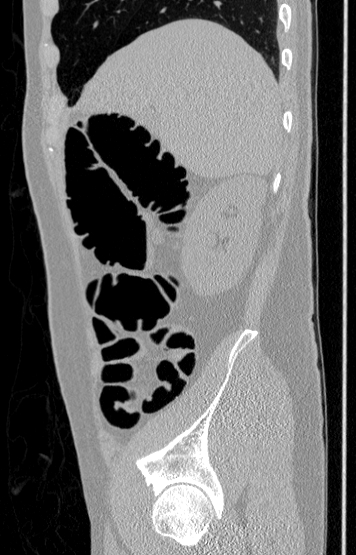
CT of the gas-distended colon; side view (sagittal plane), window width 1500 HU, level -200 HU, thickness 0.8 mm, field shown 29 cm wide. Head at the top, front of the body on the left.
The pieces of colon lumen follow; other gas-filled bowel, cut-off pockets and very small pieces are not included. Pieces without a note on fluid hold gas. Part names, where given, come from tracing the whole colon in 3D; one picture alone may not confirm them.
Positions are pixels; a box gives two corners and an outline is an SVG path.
Position: supine (lying on the back), as the fluid layers on the back side.
The plane lies 9 cm right of the midline. 6 separate pieces of colon lumen.
1. Loop of colon: outline M70 128L82 134L96 160L86 169H104L125 198L143 213L140 219L150 218V230L160 234L163 243L153 245V264L143 263L138 269L117 260L110 264L107 259L103 263L95 255V246H84L89 233L75 231L78 222L67 204L72 198L66 190L65 161Z; 4.7 cm wide; about 5% fluid, untagged (20 HU), fluid at x1=142 y1=217 x2=163 y2=266.
2. Loop of colon: outline M101 114L129 118L133 121L130 131L140 126L148 133L145 147L157 140V160L167 152L173 158V167L184 169L185 175L179 180L187 181L184 187L188 196L183 205L179 203L159 212L160 205L152 209L154 200L146 207L141 204L139 196L133 195L102 159L87 133L89 119Z; 3.4 cm wide.
3. Loop of colon: x1=87 y1=280 x2=96 y2=304; 0.6 cm wide.
4. Loop of colon: x1=95 y1=274 x2=168 y2=330; 3.4 cm wide.
5. Loop of colon: x1=155 y1=275 x2=175 y2=300; 0.7 cm wide.
6. Loop of colon: x1=160 y1=210 x2=184 y2=222; 0.8 cm wide.